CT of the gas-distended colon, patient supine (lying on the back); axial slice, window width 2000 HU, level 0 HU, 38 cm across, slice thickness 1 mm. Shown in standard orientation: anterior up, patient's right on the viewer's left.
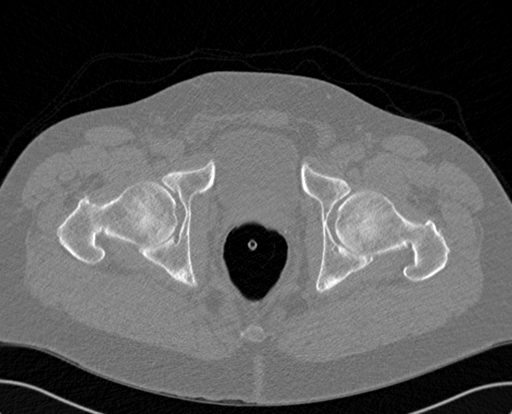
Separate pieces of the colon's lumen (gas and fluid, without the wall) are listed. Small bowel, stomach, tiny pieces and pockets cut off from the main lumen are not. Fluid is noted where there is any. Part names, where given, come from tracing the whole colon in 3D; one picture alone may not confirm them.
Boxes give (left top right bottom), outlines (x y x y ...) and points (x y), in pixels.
Height: about 15 cm below the iliac crests. The open lumen of the colon shows in one place.
1. Rectum, near the midline: (224 224 286 298); 4.3 cm wide.
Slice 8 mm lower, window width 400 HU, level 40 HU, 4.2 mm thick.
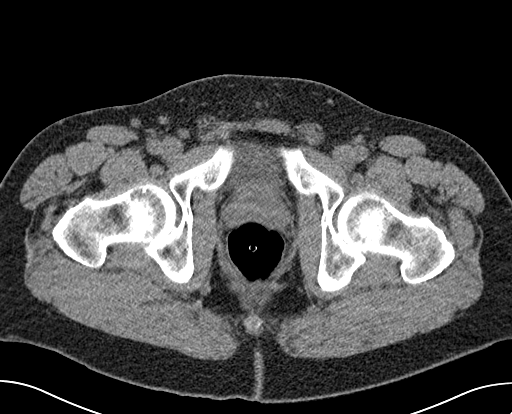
One piece of colon lumen.
1. Rectum, near the midline: (229 226 282 276); 3.3 cm wide.
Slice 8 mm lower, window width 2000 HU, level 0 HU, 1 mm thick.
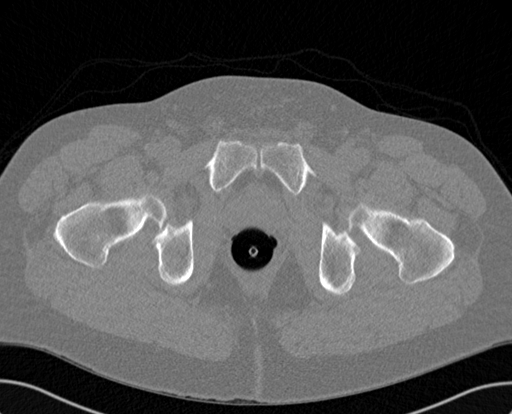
Colon lumen: one piece.
1. Rectum, near the midline: (232 230 276 268); 2.8 cm wide.